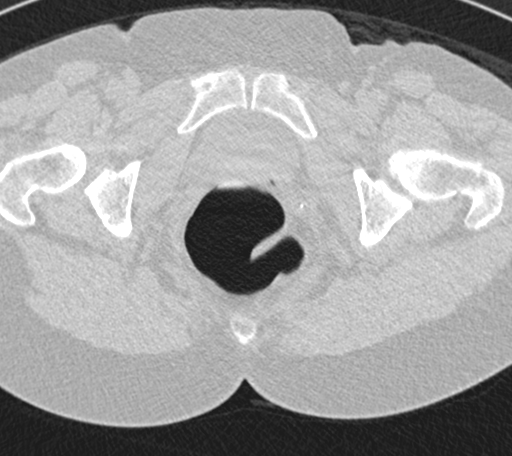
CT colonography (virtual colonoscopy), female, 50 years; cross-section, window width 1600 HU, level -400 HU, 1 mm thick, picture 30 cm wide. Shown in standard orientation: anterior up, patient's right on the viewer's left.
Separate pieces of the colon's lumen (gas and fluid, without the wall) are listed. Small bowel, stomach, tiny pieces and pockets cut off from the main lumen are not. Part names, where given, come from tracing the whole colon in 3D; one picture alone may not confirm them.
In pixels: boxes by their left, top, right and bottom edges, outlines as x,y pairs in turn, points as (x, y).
Position: prone (lying on the front), as the fluid layers on the anterior side.
Level: about 15 cm below the iliac crests. Colon lumen: one piece.
| Part | Side | Place | Width | Content |
| --- | --- | --- | --- | --- |
| rectum | near the midline | outline (226,180,247,184,244,188,233,188,234,192,253,190,268,194,282,210,281,225,251,249,251,263,285,240,295,241,302,251,296,266,286,272,280,270,264,287,244,293,227,290,202,272,185,241,188,222,205,196,212,191,231,190,215,187) | 4.0 cm | under 5% fluid, about 150 HU, up to 6 mm deep, fluid at (l=215, t=180, r=247, b=189) |